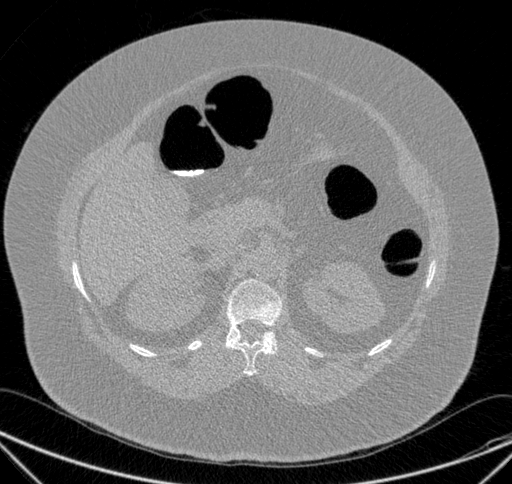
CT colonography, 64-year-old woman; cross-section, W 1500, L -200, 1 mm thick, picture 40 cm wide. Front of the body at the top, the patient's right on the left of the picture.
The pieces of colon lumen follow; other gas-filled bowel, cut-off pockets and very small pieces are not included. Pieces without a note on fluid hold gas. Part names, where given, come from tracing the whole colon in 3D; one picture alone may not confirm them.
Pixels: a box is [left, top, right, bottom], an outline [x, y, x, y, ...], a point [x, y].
The fluid lies against the posterior wall of the bowel, so the patient is supine.
Height: about 13 cm above the top of the iliac crests. The open lumen of the colon shows in 4 places.
1. Colonic loop, on the patient's right: [160, 106, 223, 175]; 4.0 cm wide; about 5% fluid, tagged bright, near 890 HU, up to 7 mm deep, fluid at [172, 167, 206, 175].
2. Colonic loop, near the midline: [205, 76, 271, 148]; 4.2 cm wide.
3. Colonic loop, on the patient's left: [326, 165, 376, 218]; 3.4 cm wide.
4. Colonic loop, on the patient's left: [382, 230, 420, 275]; 2.2 cm wide.